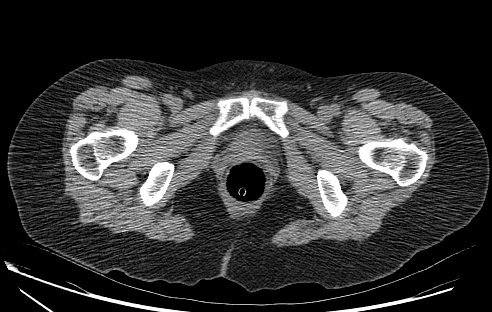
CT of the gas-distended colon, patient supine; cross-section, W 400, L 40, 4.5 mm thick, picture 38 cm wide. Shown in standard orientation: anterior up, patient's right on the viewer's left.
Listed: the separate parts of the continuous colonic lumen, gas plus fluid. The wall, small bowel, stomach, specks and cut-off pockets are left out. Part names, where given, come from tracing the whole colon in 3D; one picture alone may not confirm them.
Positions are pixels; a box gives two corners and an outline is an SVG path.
The slice lies about 15 cm below the top of the iliac crests. The open lumen of the colon shows in one place.
1. Rectum, near the midline: x1=229 y1=165 x2=263 y2=200; 1.6 cm wide; gas only.